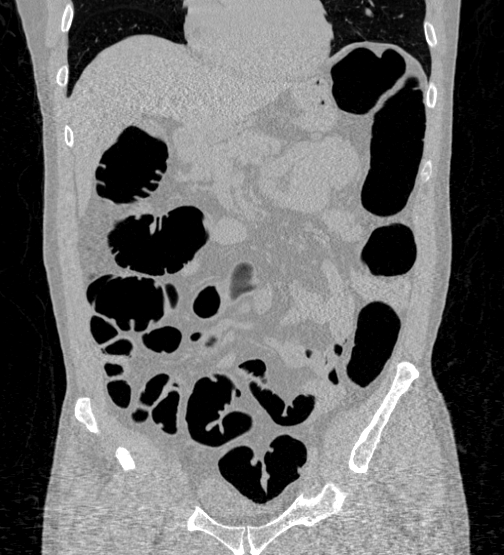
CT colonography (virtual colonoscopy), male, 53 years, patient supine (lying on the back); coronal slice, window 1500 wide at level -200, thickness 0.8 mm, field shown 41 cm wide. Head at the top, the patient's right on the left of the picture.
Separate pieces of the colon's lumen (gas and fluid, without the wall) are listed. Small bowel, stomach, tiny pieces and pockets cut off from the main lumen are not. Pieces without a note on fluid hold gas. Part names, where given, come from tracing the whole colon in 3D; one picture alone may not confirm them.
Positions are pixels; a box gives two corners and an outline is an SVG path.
Colon lumen: 10 pieces.
1. Colonic loop, on the patient's right: x1=87 y1=275 x2=162 y2=331; 3.3 cm wide.
2. Colonic loop, on the patient's right: x1=96 y1=126 x2=167 y2=202; 4.1 cm wide.
3. Colonic loop, on the patient's right: x1=109 y1=203 x2=206 y2=275; 3.5 cm wide; about 5% fluid, not tagged, about 30 HU, fluid at x1=128 y1=205 x2=155 y2=216.
4. Colonic loop, on the patient's right: x1=167 y1=285 x2=176 y2=303; 0.6 cm wide.
5. Colonic loop, on the patient's right: outline M217 375L230 381V399L229 403L223 404V409L216 412L218 417L209 421L204 429L208 432L217 425L223 435V418L234 412L250 417V425L225 442L212 446L192 437L186 416L188 401L198 380L207 377L216 382Z; 2.7 cm wide.
6. Colonic loop, near the midline: outline M285 435L303 445L305 460L296 466L298 477L277 495L264 502H256L243 495L222 475L219 460L236 448L246 447L252 453L250 465L255 466L260 462L259 484L266 496L270 474L264 457L267 452L271 454L274 451L271 443Z; 2.5 cm wide.
7. Colonic loop, on the patient's left: x1=331 y1=48 x2=404 y2=113; 4.2 cm wide.
8. Colonic loop, on the patient's left: outline M372 302L387 305L399 320V329L390 355L379 373L362 386L348 375L347 366L356 345L359 314Z; 3.4 cm wide.
9. Colonic loop, on the patient's left: x1=361 y1=78 x2=424 y2=216; 4.2 cm wide.
10. Colonic loop, on the patient's left: x1=362 y1=224 x2=415 y2=275; 4.0 cm wide.